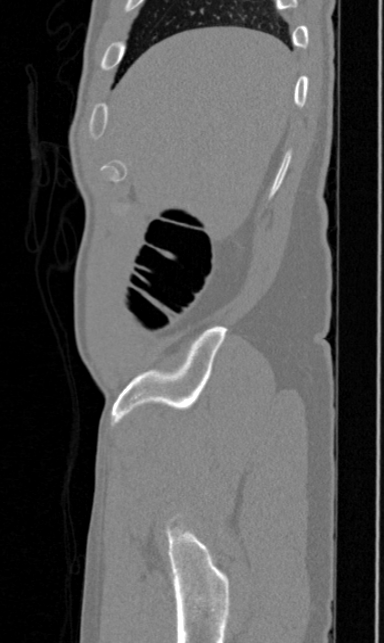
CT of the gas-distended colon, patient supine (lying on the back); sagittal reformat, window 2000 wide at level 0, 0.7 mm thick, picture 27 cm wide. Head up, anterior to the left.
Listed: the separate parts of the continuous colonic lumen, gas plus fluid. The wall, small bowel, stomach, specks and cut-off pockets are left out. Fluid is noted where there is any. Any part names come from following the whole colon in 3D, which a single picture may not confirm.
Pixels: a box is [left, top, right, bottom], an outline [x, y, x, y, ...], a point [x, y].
The plane lies 10 cm right of the midline. The open lumen of the colon shows in 3 places.
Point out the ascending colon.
Stretch from the ascending colon to the cecum, outline [155, 220, 202, 231, 209, 241, 210, 269, 201, 287, 191, 292, 191, 301, 181, 305, 178, 312, 131, 280, 135, 275, 151, 285, 135, 269, 152, 272, 136, 262, 145, 245, 171, 261, 177, 258, 168, 249, 146, 240, 149, 225], 3.1 cm wide; outline [167, 211, 181, 211, 185, 214, 194, 217, 201, 225, 190, 224, 166, 218, 162, 214], 0.8 cm wide.
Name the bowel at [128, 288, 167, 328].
Cecum, 1.5 cm wide.